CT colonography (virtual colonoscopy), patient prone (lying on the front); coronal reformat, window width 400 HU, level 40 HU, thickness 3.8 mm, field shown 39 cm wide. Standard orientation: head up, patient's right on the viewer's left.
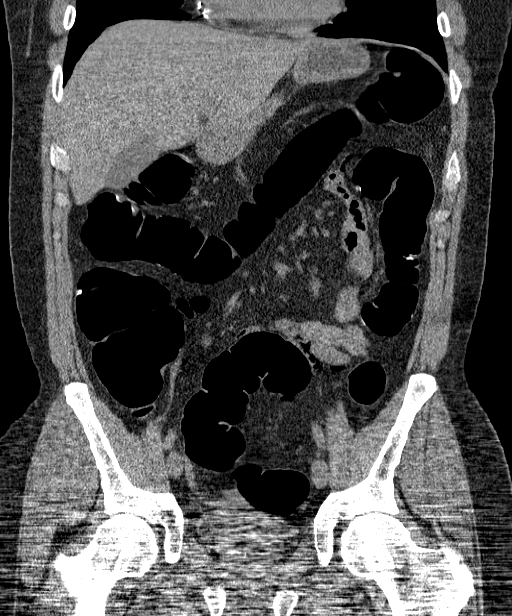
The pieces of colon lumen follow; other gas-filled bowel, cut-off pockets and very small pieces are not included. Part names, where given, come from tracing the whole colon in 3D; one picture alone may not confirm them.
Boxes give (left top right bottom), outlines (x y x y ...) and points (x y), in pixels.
12 separate pieces of colon lumen.
1. Colonic loop, on the patient's right: outline (96 270 150 279 164 288 169 297 166 303 152 306 149 313 169 307 181 318 182 343 174 358 159 366 161 386 150 401 124 403 112 394 94 365 96 345 106 344 114 335 131 329 127 323 99 339 91 339 85 333 89 320 78 314 78 296 110 284 106 278 81 285 84 276); 4.6 cm wide; no fluid.
2. Colonic loop, on the patient's right: outline (95 203 129 208 131 221 140 216 134 230 134 245 147 219 153 219 155 224 163 218 188 223 187 230 195 229 202 240 190 263 195 262 207 241 215 238 228 247 231 270 204 279 137 256 102 259 94 254 96 248 90 249 83 239 90 207); 3.5 cm wide; filled with gas.
3. Colonic loop, on the patient's right: (131 184 157 201); 0.6 cm wide; gas-filled, no fluid.
4. Colonic loop, on the patient's right: (141 156 191 201); 2.7 cm wide; no fluid.
5. Colonic loop, across the midline: outline (260 332 279 337 302 355 308 367 307 380 287 394 265 385 269 370 258 373 258 386 253 391 241 389 246 396 242 417 236 422 221 418 216 422 225 427 225 434 236 430 242 439 242 451 224 468 199 463 187 453 182 421 186 406 196 394 210 393 203 386 203 379 212 361 224 352 230 355 232 347 242 339); 3.1 cm wide; filled with gas.
6. Colonic loop, near the midline: outline (245 204 256 207 266 215 270 225 257 238 255 244 249 251 241 252 228 240 225 235 225 230 231 224 242 222 241 215); 2.1 cm wide; no fluid.
7. Colonic loop, near the midline: (239 467 307 513); 2.9 cm wide; gas only.
8. Colonic loop, on the patient's left: outline (344 115 354 120 357 129 344 134 343 141 334 148 333 156 311 185 295 200 286 201 280 211 270 214 264 210 255 191 257 187 268 188 265 175 280 165 279 159 288 145 304 131); 3.2 cm wide; no fluid.
9. Colonic loop, on the patient's left: (350 363 384 402); 2.5 cm wide; no fluid.
10. Colonic loop, on the patient's left: outline (379 148 418 158 432 186 425 229 418 251 412 253 414 265 408 267 415 270 415 279 402 284 415 288 416 299 408 319 390 334 381 334 363 316 368 304 376 311 380 308 376 299 386 285 394 283 389 275 389 252 384 245 381 218 385 202 403 174 398 173 389 182 381 198 363 193 355 176 362 159); 3.2 cm wide; a trace of fluid.
11. Colonic loop, on the patient's left: (363 97 383 116); 0.9 cm wide; filled with gas.
12. Colonic loop, on the patient's left: (377 49 442 121); 3.4 cm wide; filled with gas.